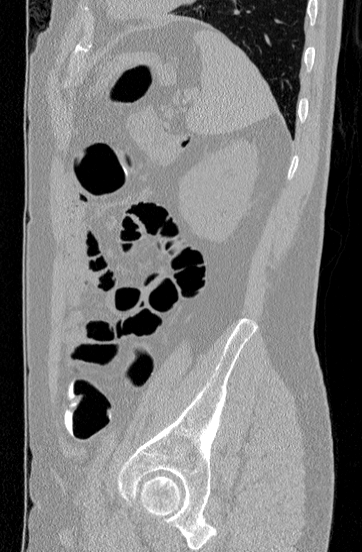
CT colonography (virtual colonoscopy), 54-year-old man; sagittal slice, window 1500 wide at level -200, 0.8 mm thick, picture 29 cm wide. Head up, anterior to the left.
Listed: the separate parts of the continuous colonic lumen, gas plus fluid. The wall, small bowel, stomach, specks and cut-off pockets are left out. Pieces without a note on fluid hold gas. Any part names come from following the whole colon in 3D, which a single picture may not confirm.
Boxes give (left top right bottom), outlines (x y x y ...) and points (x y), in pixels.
Patient prone (face down): fluid settles along the anterior wall.
The plane lies 9 cm left of the midline. Colon lumen: 4 pieces.
Sigmoid colon at (65 381 109 438): 2.8 cm wide, 20% of it is fluid, tagged bright, near 840 HU, up to 11 mm deep, fluid at (69 383 74 395) and (65 401 78 434). Transverse colon at (75 144 124 194): 3.4 cm wide, gas-filled; some tagged residue lies along the wall. Left colic (splenic) flexure at (111 66 150 101): 2.3 cm wide. Sigmoid-descending junction at (128 355 152 385): 1.6 cm wide.